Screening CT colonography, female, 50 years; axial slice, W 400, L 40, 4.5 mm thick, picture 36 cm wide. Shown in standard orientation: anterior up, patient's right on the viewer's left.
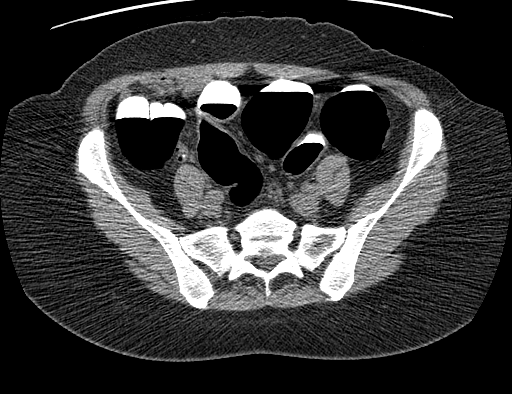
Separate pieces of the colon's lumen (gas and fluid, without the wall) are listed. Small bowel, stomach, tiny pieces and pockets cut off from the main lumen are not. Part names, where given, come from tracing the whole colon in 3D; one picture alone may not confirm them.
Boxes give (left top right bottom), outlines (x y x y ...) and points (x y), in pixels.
Position: prone (face down), as the fluid layers on the anterior side.
The slice lies about 3 cm below the top of the iliac crests. Colon lumen: 6 pieces.
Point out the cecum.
On the patient's right, (117 97 183 166), 3.9 cm wide, 35% of it is fluid, tagged bright, near 920 HU, up to 18 mm deep, fluid at (117 97 183 121).
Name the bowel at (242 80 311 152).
Transverse colon, 3.9 cm wide, fluid fills about 15%, contrast-tagged, about 900 HU, up to 11 mm deep, fluid at (261 80 311 94).
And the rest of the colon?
Sigmoid colon, near the midline, outline (203 123 225 134 233 142 237 152 256 169 259 177 258 186 248 198 242 201 234 198 233 191 240 186 237 180 229 183 219 182 203 167 199 153), 2.6 cm wide, filled with gas.
Sigmoid colon, near the midline, (201 81 237 117), 2.3 cm wide, 75% of it is fluid, tagged (1000 HU), up to 19 mm deep, fluid at (201 81 237 107).
Sigmoid-descending junction, on the patient's left, outline (309 135 317 135 322 140 321 146 316 155 304 168 298 172 287 169 284 164 285 160 301 145 301 142), 1.5 cm wide, fluid fills about 20%, tagged bright, near 1030 HU, up to 8 mm deep, fluid at (301 135 322 145).
Transverse colon, on the patient's left, (322 85 387 158), 4.0 cm wide, about 5% fluid, tagged bright, near 770 HU, up to 6 mm deep, fluid at (341 85 372 93).